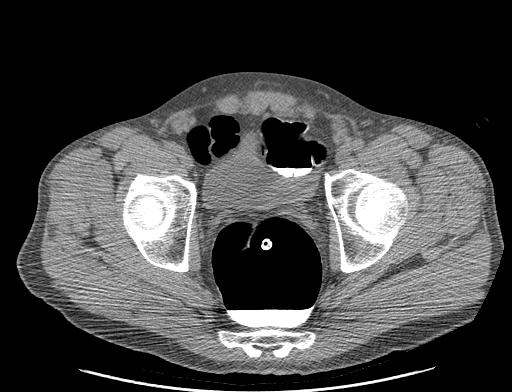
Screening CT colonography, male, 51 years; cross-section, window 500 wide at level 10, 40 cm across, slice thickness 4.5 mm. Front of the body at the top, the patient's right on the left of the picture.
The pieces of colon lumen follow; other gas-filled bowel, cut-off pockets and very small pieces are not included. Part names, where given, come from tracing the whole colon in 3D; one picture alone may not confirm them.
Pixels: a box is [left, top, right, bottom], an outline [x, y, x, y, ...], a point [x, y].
Patient supine: fluid settles along the posterior wall.
The slice lies about 14 cm below the iliac crests. Colon lumen: 2 pieces.
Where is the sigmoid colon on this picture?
Near the midline, outline [270, 119, 283, 124, 302, 125, 303, 129, 294, 139, 298, 144, 305, 144, 308, 147, 310, 157, 315, 155, 312, 145, 319, 146, 322, 149, 321, 162, 303, 167, 303, 169, 310, 169, 296, 175, 294, 170, 291, 175, 285, 175, 275, 169, 278, 167, 273, 166, 268, 159, 271, 141, 263, 129, 265, 122], 2.6 cm wide, about 15% fluid, tagged bright, near 960 HU, up to 8 mm deep, fluid at [310, 156, 321, 165] and [275, 166, 309, 175].
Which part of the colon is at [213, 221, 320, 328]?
Rectum near the sigmoid colon, 6.5 cm wide, 15% of it is fluid, tagged (880 HU), up to 19 mm deep, fluid at [227, 305, 312, 328].
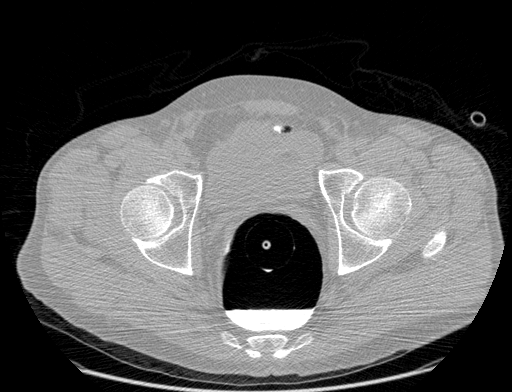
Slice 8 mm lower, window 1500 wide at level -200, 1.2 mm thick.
One piece of colon lumen.
1. Rectum near the sigmoid colon, across the midline: [223, 214, 321, 333]; 7.4 cm wide; fluid fills about 20%, tagged bright, near 880 HU, up to 21 mm deep, fluid at [225, 307, 313, 333].
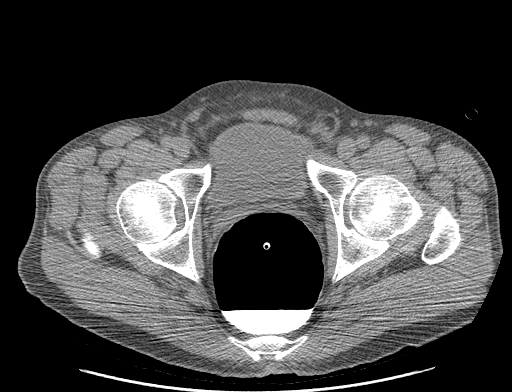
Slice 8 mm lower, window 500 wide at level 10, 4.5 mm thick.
One piece of colon lumen.
1. Rectum near the sigmoid colon, across the midline: [214, 214, 322, 336]; 8.4 cm wide; 20% of it is fluid, contrast-tagged, about 880 HU, up to 23 mm deep, fluid at [222, 307, 311, 336].